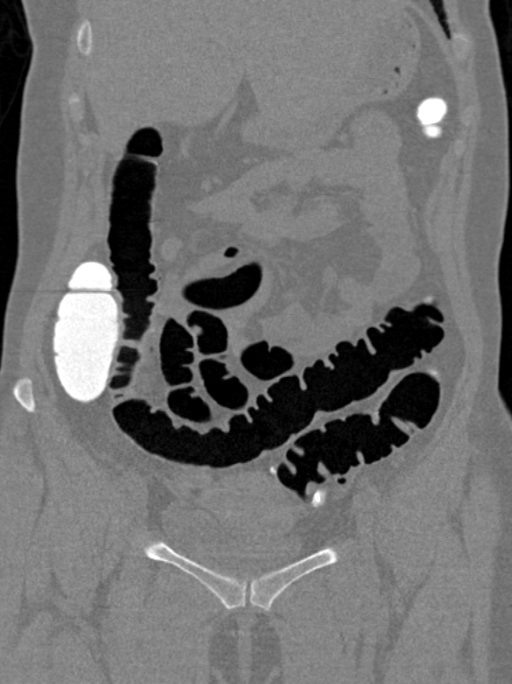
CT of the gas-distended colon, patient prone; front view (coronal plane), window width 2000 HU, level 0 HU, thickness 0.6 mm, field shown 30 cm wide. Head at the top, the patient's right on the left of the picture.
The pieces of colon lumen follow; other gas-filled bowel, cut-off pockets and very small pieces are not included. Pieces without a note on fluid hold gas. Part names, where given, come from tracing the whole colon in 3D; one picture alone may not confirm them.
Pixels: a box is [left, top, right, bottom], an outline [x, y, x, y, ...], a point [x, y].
7 separate pieces of colon lumen.
1. Cecum near the ascending colon, on the patient's right: [54, 261, 118, 396]; 3.6 cm wide; filled with fluid, tagged (980 HU).
2. Transverse colon, on the patient's right: outline [144, 128, 156, 131, 161, 146, 158, 155, 148, 156, 154, 164, 146, 223, 150, 238, 147, 261, 153, 271, 147, 276, 155, 281, 156, 288, 144, 298, 146, 304, 152, 303, 147, 323, 138, 336, 128, 336, 127, 319, 132, 314, 124, 308, 126, 299, 118, 288, 119, 276, 113, 268, 108, 240, 117, 169, 122, 157, 135, 155, 128, 152, 128, 145, 133, 135]; 2.4 cm wide; a trace of fluid.
3. Transverse colon, on the patient's right: [111, 375, 128, 387]; 0.6 cm wide.
4. Transverse colon, across the midline: outline [421, 304, 442, 318, 425, 317, 442, 330, 429, 351, 420, 349, 411, 364, 390, 369, 363, 398, 333, 410, 319, 407, 303, 428, 244, 462, 212, 466, 167, 458, 147, 450, 116, 420, 118, 405, 143, 401, 163, 411, 174, 430, 188, 427, 200, 437, 213, 429, 226, 434, 234, 416, 253, 422, 249, 408, 259, 410, 259, 396, 273, 402, 268, 390, 281, 378, 295, 375, 304, 392, 307, 367, 321, 360, 333, 370, 329, 356, 339, 355, 336, 347, 343, 341, 356, 347, 363, 340, 375, 355, 368, 329, 384, 333, 381, 325, 392, 325, 386, 320, 391, 310, 412, 313]; 2.7 cm wide; almost all gas.
5. Transverse colon, on the patient's right: [119, 350, 136, 364]; 0.6 cm wide.
6. Sigmoid colon, on the patient's left: outline [417, 373, 436, 382, 437, 404, 421, 428, 414, 421, 389, 416, 407, 436, 404, 443, 391, 443, 388, 454, 371, 462, 365, 462, 363, 453, 356, 450, 358, 463, 350, 465, 344, 473, 331, 473, 319, 459, 315, 469, 323, 480, 307, 481, 303, 495, 283, 484, 278, 474, 280, 466, 292, 475, 297, 473, 287, 452, 299, 457, 305, 454, 304, 448, 295, 443, 299, 438, 314, 430, 323, 434, 327, 423, 345, 422, 352, 415, 368, 415, 371, 424, 378, 426, 380, 410, 392, 390, 407, 375]; 2.5 cm wide.
7. Splenic flexure running into the transverse colon, on the patient's left: [417, 97, 446, 137]; 1.5 cm wide; filled with fluid, tagged bright, near 1180 HU.